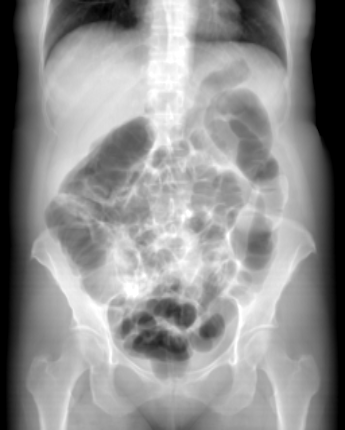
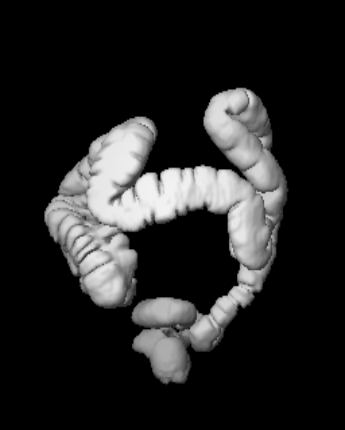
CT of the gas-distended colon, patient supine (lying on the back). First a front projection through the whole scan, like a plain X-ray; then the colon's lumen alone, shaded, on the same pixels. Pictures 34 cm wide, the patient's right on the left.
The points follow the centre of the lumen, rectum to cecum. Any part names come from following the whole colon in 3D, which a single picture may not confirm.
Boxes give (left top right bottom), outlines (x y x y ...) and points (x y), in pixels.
Rectum: (171 377), (153 345), (161 340), (180 338).
Rectosigmoid region: (180 338), (170 311), (151 312).
Sigmoid colon: (151 312), (169 313), (184 316), (198 327), (209 331), (206 333), (212 325), (238 299), (250 282).
Sigmoid-descending junction: (250 282), (255 255), (269 226), (274 207).
Descending colon: (274 207), (270 172), (250 166), (254 129), (248 117).
Splenic flexure: (248 117), (222 106), (228 137).
Transverse colon: (228 137), (254 163), (266 190), (254 226), (250 250), (245 234), (240 196), (206 190), (169 201), (131 213), (105 194), (122 159), (132 144).
Hepatic flexure: (132 144), (130 143), (112 162).
Ascending colon: (112 162), (88 186), (71 219).
Cecum-ascending junction: (71 219), (88 246).
Cecum: (88 246), (107 266), (107 276).
Length along the centre, lowest rectum to cecum: 150 cm. Gas 1,250 mL, fluid 90 mL. The largest share of the fluid, 40 mL, is in the transverse colon. Widest in the cecum, 4.2 cm. Above the iliac crests, the splenic flexure rises 11 cm and the hepatic flexure 7 cm. The transverse colon reaches down to 4 cm below the iliac crests.